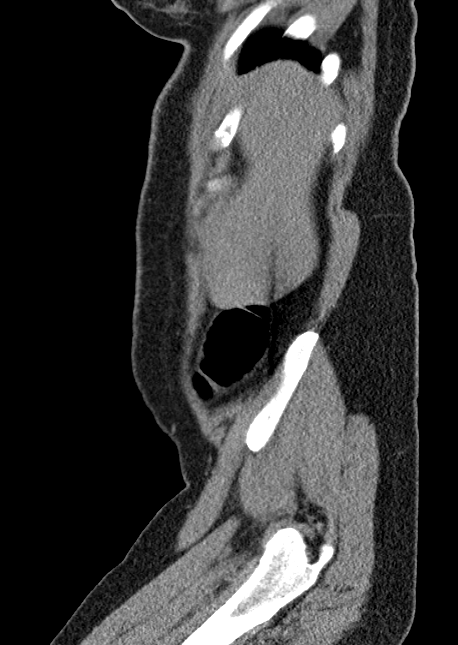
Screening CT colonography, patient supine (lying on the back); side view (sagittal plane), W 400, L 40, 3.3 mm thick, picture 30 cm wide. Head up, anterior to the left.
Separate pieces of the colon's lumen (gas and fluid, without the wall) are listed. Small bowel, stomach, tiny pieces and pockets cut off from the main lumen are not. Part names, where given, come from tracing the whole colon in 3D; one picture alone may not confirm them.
Positions are pixels; a box gives two corners and an outline is an SVG path.
The plane lies 13 cm right of the midline. One piece of colon lumen.
1. Ascending colon near the cecum: x1=205 y1=310 x2=266 y2=380; 3.4 cm wide; gas only.